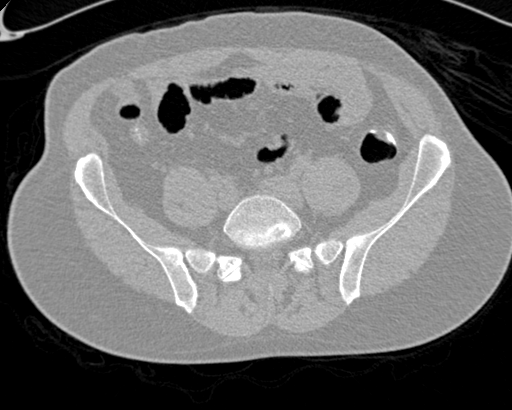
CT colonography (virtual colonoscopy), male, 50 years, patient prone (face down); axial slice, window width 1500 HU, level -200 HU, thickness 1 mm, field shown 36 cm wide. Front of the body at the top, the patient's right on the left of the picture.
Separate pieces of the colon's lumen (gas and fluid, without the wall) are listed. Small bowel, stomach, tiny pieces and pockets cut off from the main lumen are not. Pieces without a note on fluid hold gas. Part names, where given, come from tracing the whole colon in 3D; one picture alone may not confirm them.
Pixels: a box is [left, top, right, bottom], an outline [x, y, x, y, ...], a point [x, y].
Level: about 3 cm below the top of the iliac crests. Colon lumen: one piece.
1. Junction of the sigmoid and descending colon, on the patient's left: outline [368, 134, 371, 134, 378, 141, 381, 141, 389, 146, 392, 146, 395, 149, 395, 153, 391, 157, 388, 154, 387, 156, 376, 161, 368, 161, 363, 158, 361, 154, 361, 147, 363, 141]; 1.6 cm wide; gas, with bright residue at its wall.
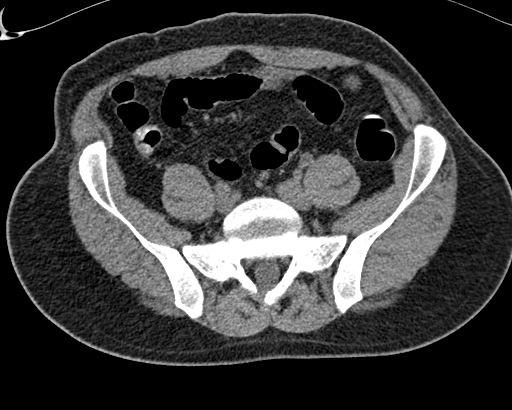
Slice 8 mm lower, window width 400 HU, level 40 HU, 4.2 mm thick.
The open lumen of the colon shows in one place.
1. Junction of the sigmoid and descending colon, on the patient's left: [358, 120, 392, 158]; 1.8 cm wide.
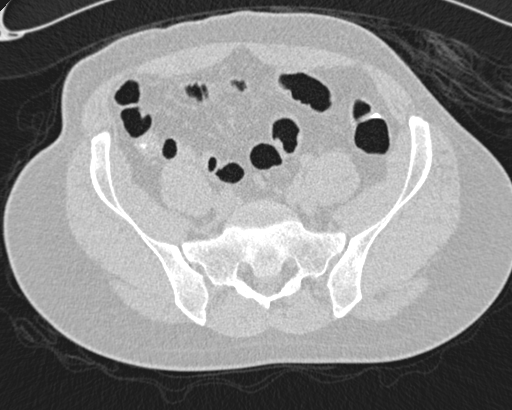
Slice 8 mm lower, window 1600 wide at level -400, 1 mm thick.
Colon lumen: 2 pieces.
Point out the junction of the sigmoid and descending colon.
On the patient's left, [354, 102, 369, 117], 0.8 cm wide; on the patient's left, [355, 119, 388, 152], 2.2 cm wide, gas, with bright residue at its wall.